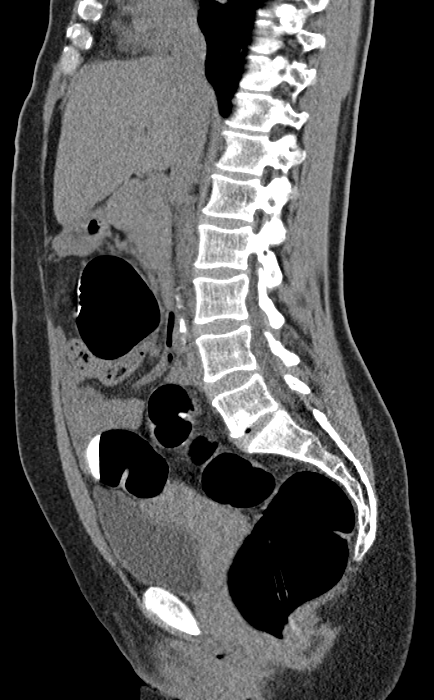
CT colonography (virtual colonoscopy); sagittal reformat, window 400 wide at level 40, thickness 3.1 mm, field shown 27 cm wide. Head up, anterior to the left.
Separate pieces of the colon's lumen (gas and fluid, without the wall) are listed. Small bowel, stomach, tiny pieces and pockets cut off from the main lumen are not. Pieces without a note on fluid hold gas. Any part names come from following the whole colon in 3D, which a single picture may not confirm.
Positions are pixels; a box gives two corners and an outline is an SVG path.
Patient prone (lying on the front): fluid settles along the front wall.
The plane lies in the midline. Colon lumen: 6 pieces.
1. Transverse colon: x1=75 y1=257 x2=157 y2=357; 4.4 cm wide; a trace of fluid.
2. Sigmoid colon: x1=88 y1=431 x2=167 y2=496; 2.5 cm wide; 10% of it is fluid, contrast-tagged, about 920 HU, up to 9 mm deep, fluid at x1=88 y1=435 x2=101 y2=479.
3. Sigmoid colon: x1=149 y1=385 x2=189 y2=446; 1.8 cm wide.
4. Sigmoid colon: x1=194 y1=441 x2=215 y2=460; 0.7 cm wide.
5. Sigmoid colon: x1=203 y1=454 x2=272 y2=506; 2.8 cm wide.
6. Rectum near the sigmoid colon: outline M303 472L321 476L341 491L351 509L352 525L349 530L327 529L345 544L340 575L328 588L302 599L292 608L274 537L271 533L264 536L274 597L285 617L279 623L277 635L256 625L243 612L232 590L233 568L283 486Z; 3.9 cm wide.